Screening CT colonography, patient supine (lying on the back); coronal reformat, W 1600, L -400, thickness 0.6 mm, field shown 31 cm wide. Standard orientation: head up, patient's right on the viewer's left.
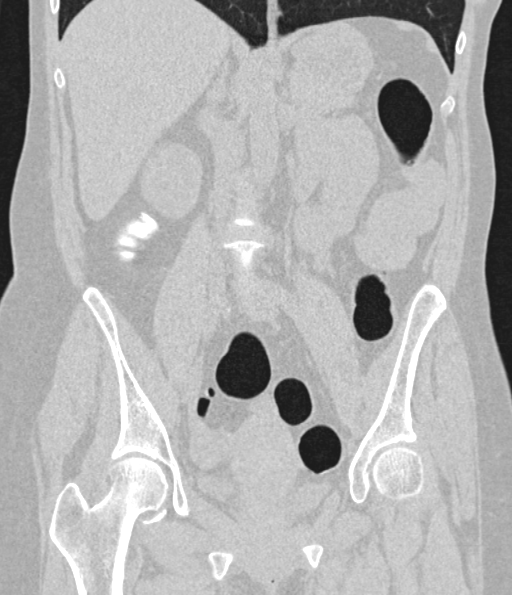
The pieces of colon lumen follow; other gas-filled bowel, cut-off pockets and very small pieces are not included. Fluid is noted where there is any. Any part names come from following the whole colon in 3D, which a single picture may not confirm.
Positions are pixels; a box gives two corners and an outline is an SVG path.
The open lumen of the colon shows in 6 places.
| Part | Side | Place | Width | Content |
| --- | --- | --- | --- | --- |
| hepatic flexure | on the patient's right | outline M143 214L148 215L153 219L155 222V228L148 234L147 237H135L133 239V246L121 245L119 243V239L122 237V235L126 234L127 227L136 219L141 217Z | 1.2 cm | fluid-filled, almost no gas, tagged (570 HU) |
| sigmoid colon near the rectum | near the midline | x1=216 y1=334 x2=269 y2=397 | 3.1 cm | gas |
| sigmoid colon | on the patient's left | x1=275 y1=380 x2=310 y2=423 | 2.0 cm | gas |
| sigmoid colon | on the patient's left | x1=299 y1=427 x2=340 y2=472 | 2.4 cm | gas |
| junction of the sigmoid and descending colon | on the patient's left | x1=354 y1=276 x2=391 y2=339 | 2.2 cm | gas |
| descending colon | on the patient's left | x1=378 y1=80 x2=431 y2=157 | 3.0 cm | gas |